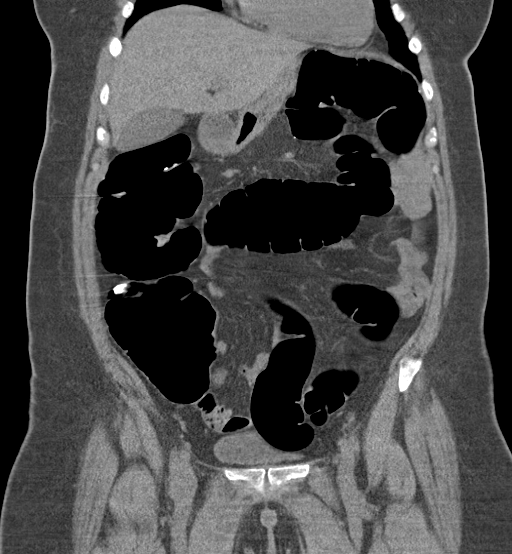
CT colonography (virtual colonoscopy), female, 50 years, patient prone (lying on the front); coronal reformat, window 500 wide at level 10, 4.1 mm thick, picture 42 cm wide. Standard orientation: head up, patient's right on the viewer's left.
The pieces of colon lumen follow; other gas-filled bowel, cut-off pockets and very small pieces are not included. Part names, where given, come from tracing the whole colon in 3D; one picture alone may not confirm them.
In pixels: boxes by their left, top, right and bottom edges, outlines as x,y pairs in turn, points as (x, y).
The open lumen of the colon shows in 10 places.
Transverse colon, on the patient's right, at (l=97, t=135, r=201, b=279): 4.4 cm wide, gas-filled, no fluid. Cecum, on the patient's right, at outline (174,276,186,279,191,286,177,297,180,302,195,294,204,298,214,313,209,332,213,356,206,366,207,386,189,402,166,396,134,361,130,350,112,334,106,317,110,301,139,299,150,288): 6.6 cm wide, filled with gas. Transverse colon, across the midline, at outline (344,138,359,139,368,150,368,156,378,159,386,168,385,185,392,196,392,203,386,211,379,214,361,213,347,234,341,233,338,240,327,244,322,238,319,247,310,249,303,247,301,236,297,238,299,248,287,251,274,250,270,239,267,240,267,249,263,250,249,247,245,242,240,245,213,241,208,236,208,217,216,208,221,214,223,212,221,203,224,198,241,190,247,200,249,193,246,188,260,180,280,180,281,184,293,180,306,185,325,183,355,187,355,180,340,180,352,170,342,169,338,162,343,156,359,153,365,148,341,152,337,142): 4.8 cm wide, gas only. Sigmoid colon, near the midline, at (l=252, t=337, r=312, b=449): 3.5 cm wide, filled with gas. Sigmoid colon, on the patient's left, at (l=285, t=314, r=308, b=333): 1.3 cm wide, no fluid. Transverse colon, on the patient's left, at (l=286, t=109, r=339, b=137): 2.3 cm wide, no fluid. Stretch from the descending colon to the transverse colon, on the patient's left, at outline (318,51,355,60,356,68,359,60,366,60,368,64,372,61,397,70,400,78,404,74,410,77,422,102,424,118,407,147,389,147,378,130,380,118,399,107,395,102,371,116,340,103,333,93,328,96,330,103,321,99,316,108,287,105,297,95,305,59): 4.0 cm wide, no fluid. Sigmoid colon, on the patient's left, at outline (327,376,336,377,337,384,343,398,342,403,331,411,329,395,327,394,322,407,308,413,305,408,307,394,318,388,315,384,317,379): 1.5 cm wide, no fluid. Sigmoid colon, on the patient's left, at (l=312, t=413, r=324, b=422): 0.8 cm wide, filled with gas. Sigmoid colon, on the patient's left, at outline (360,287,369,288,385,295,394,306,393,319,387,329,377,335,370,334,367,331,367,329,379,327,380,324,377,321,360,322,356,320,355,315,360,306,357,305,350,312,344,307,341,300,344,292): 2.4 cm wide, no fluid.